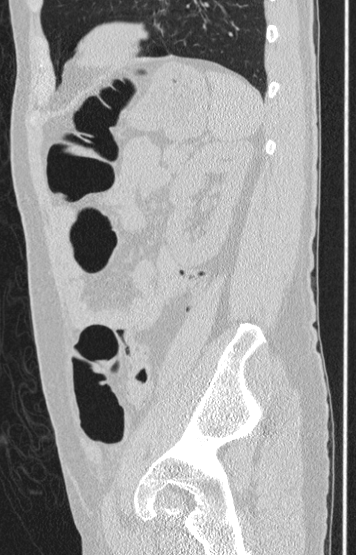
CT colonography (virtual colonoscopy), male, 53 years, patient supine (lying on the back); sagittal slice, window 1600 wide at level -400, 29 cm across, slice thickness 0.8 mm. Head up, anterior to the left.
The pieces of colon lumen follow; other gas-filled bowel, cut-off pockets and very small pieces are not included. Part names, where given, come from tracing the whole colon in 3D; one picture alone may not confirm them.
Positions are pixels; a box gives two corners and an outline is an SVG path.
The plane lies 7 cm left of the midline. Colon lumen: 5 pieces.
1. Colon: outline M57 144L63 145L61 150L66 154L108 164L113 174L110 186L103 190L87 192L73 201L67 199V194L53 191L48 181L47 160L50 148Z; 3.3 cm wide; gas only.
2. Colon: outline M116 80L124 84L125 80L128 81L133 91L119 109L115 123L107 128L117 148L115 158L110 160L94 147L66 137L72 135L87 143L93 142L82 136L91 139L95 137L92 134L76 128L74 115L91 97H96L110 109L112 107L100 94L102 90L108 88L117 91L113 85Z; 2.6 cm wide; filled with gas.
3. Colon: x1=70 y1=209 x2=116 y2=271; 3.4 cm wide; gas-filled, no fluid.
4. Colon: outline M73 358L87 363L93 373L102 375L104 379L97 383L101 386L106 384L116 398L123 414L122 435L119 440L105 442L93 439L81 426Z; 3.4 cm wide; gas-filled, no fluid.
5. Colon: x1=75 y1=325 x2=117 y2=360; 2.8 cm wide; gas-filled, no fluid.